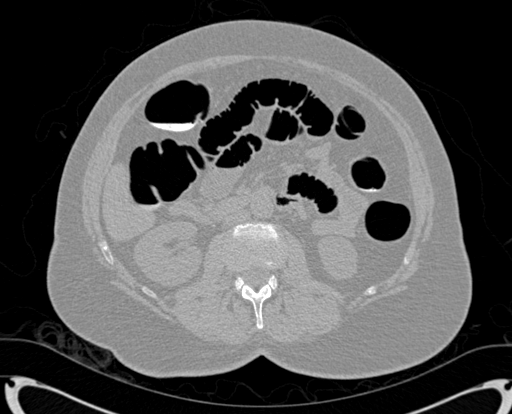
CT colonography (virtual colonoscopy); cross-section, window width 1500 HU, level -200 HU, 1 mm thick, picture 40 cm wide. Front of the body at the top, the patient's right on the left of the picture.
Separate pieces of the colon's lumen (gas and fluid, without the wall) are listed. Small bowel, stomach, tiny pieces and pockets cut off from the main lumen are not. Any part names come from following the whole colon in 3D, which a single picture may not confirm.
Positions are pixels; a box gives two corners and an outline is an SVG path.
Patient supine: fluid settles along the back wall.
Level: about 7 cm above the top of the iliac crests. The open lumen of the colon shows in 4 places.
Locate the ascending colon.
On the patient's right, x1=130 y1=139 x2=203 y2=203, 3.2 cm wide, gas only.
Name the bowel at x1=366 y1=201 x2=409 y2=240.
Descending colon, 3.0 cm wide, gas-filled, no fluid.
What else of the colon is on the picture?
Transverse colon near the right colic (hepatic) flexure, on the patient's right, x1=145 y1=81 x2=208 y2=130, 3.4 cm wide, fluid fills about 10%, tagged bright, near 810 HU, up to 7 mm deep, fluid at x1=151 y1=122 x2=193 y2=130.
Transverse colon, on the patient's left, x1=352 y1=158 x2=384 y2=192, 2.2 cm wide, 5% of it is fluid, tagged (300 HU), up to 5 mm deep, fluid at x1=364 y1=187 x2=378 y2=192.